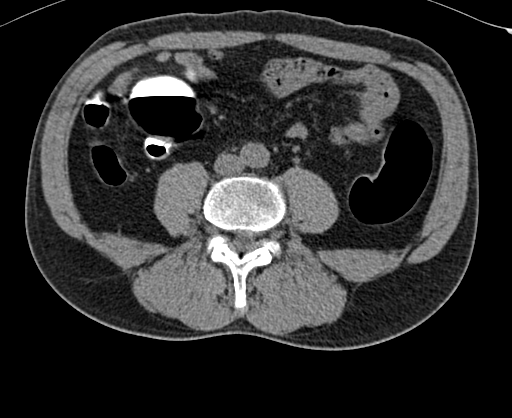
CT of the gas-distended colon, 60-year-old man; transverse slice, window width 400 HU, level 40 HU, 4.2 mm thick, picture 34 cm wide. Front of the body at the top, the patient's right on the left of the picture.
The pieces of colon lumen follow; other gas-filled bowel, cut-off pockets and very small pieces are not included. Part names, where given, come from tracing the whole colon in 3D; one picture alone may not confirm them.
Boxes give (left top right bottom), outlines (x y x y ...) and points (x y), in pixels.
Position: prone (lying on the front), as the fluid layers on the front side.
Height: about 1 cm above the iliac crests. Colon lumen: 2 pieces.
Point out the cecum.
On the patient's right, (132 78 200 134), 3.4 cm wide, fluid fills about 30%, contrast-tagged, about 980 HU, up to 15 mm deep, fluid at (132 78 191 100).
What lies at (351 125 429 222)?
Descending colon, 2.9 cm wide, gas only.